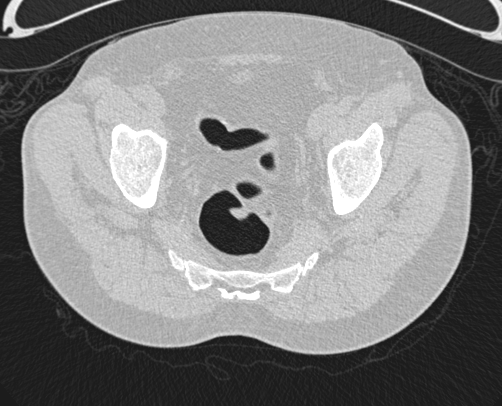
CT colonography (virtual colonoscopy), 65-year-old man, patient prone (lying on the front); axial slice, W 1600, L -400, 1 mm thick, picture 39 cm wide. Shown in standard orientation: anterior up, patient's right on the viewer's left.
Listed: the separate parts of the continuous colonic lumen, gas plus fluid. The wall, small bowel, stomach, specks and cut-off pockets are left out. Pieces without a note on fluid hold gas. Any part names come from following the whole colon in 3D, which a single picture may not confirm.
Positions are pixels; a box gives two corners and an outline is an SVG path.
The slice lies about 11 cm below the top of the iliac crests. Colon lumen: 4 pieces.
1. Sigmoid colon, near the midline: outline M207 119L216 120L223 125L229 133L241 129H248L254 130L265 137L246 146L223 149L218 144L210 142L204 135L200 127L201 122Z; 1.6 cm wide.
2. Rectum near the sigmoid colon, near the midline: outline M223 191L233 195L240 204L227 209L233 217L242 221L254 214L266 226L268 235L258 251L228 253L214 246L203 233L200 226L202 208L205 202Z; 2.7 cm wide.
3. Sigmoid colon near the rectum, near the midline: x1=237 y1=184 x2=257 y2=196; 0.9 cm wide.
4. Sigmoid colon, near the midline: x1=261 y1=155 x2=272 y2=167; 0.8 cm wide.
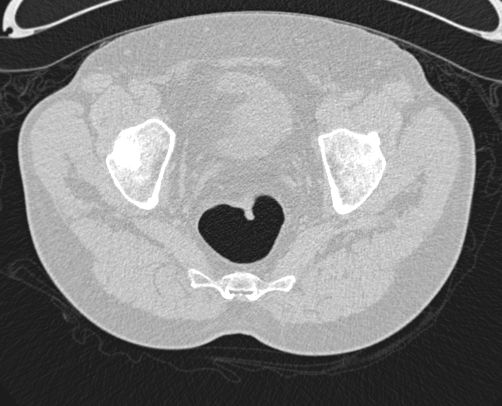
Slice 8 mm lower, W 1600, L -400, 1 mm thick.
One piece of colon lumen.
1. Rectum near the sigmoid colon, near the midline: x1=199 y1=196 x2=283 y2=262; 3.5 cm wide.
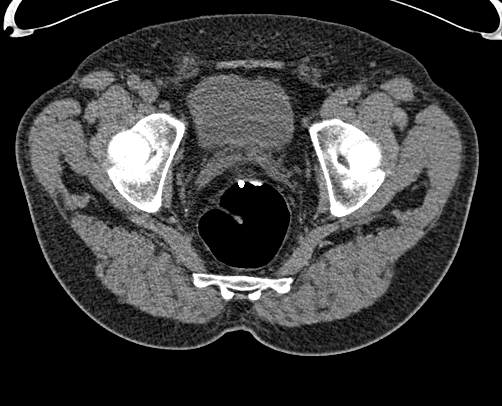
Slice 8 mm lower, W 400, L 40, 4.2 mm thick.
One piece of colon lumen.
1. Rectum near the sigmoid colon, across the midline: x1=200 y1=184 x2=288 y2=266; 3.4 cm wide; gas-filled; some tagged residue lies along the wall.